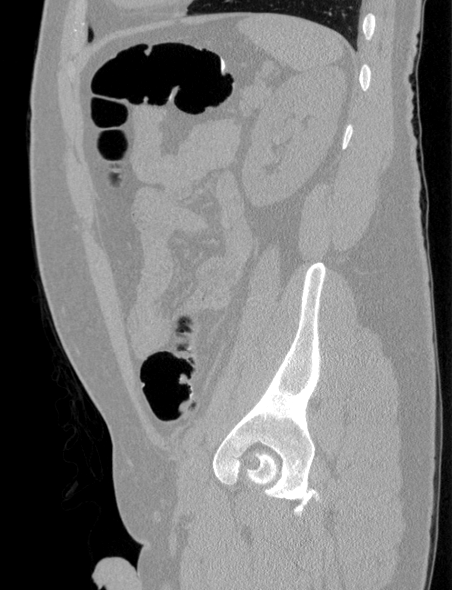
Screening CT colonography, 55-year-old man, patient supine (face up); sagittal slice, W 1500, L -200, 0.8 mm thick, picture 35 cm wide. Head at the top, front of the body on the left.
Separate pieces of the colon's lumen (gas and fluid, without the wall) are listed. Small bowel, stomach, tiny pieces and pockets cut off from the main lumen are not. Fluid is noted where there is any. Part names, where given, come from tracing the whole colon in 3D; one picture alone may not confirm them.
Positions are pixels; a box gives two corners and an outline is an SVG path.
The plane lies 8 cm left of the midline. Colon lumen: 4 pieces.
| Part | Place | Width | Content |
| --- | --- | --- | --- |
| transverse colon near the left colic (splenic) flexure | x1=92 y1=44 x2=232 y2=114 | 3.6 cm | gas-filled; some tagged residue lies along the wall |
| transverse colon | x1=92 y1=98 x2=126 y2=126 | 2.0 cm | gas |
| transverse colon | x1=99 y1=130 x2=125 y2=159 | 2.0 cm | gas |
| sigmoid colon | x1=141 y1=352 x2=191 y2=419 | 2.8 cm | gas |